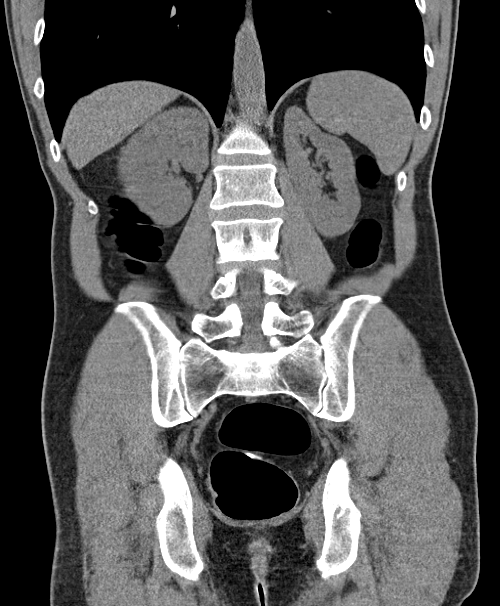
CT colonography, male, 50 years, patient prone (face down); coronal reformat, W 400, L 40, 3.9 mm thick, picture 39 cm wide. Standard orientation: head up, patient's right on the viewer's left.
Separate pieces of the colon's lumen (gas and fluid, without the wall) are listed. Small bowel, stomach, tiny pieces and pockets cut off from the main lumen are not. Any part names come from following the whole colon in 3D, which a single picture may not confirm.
In pixels: boxes by their left, top, right and bottom edges, outlines as x,y pairs in turn, points as (x, y).
The open lumen of the colon shows in 5 places.
1. Ascending colon, on the patient's right: outline (132,212,138,214,143,220,132,220,131,223,133,225,149,226,156,229,159,233,160,242,153,245,158,251,154,258,143,259,131,255,123,244,118,231,121,228,115,224,123,218,132,217); 2.4 cm wide; gas only.
2. Rectum, near the midline: (l=211, t=452, r=296, b=518); 4.4 cm wide; gas, with bright residue at its wall.
3. Upper rectum or lowest sigmoid colon, near the midline: (l=220, t=404, r=309, b=452); 3.5 cm wide; no fluid.
4. Descending colon, on the patient's left: (l=348, t=221, r=379, b=265); 2.0 cm wide; gas only.
5. Descending colon, on the patient's left: (l=359, t=160, r=376, b=183); 1.3 cm wide; no fluid.